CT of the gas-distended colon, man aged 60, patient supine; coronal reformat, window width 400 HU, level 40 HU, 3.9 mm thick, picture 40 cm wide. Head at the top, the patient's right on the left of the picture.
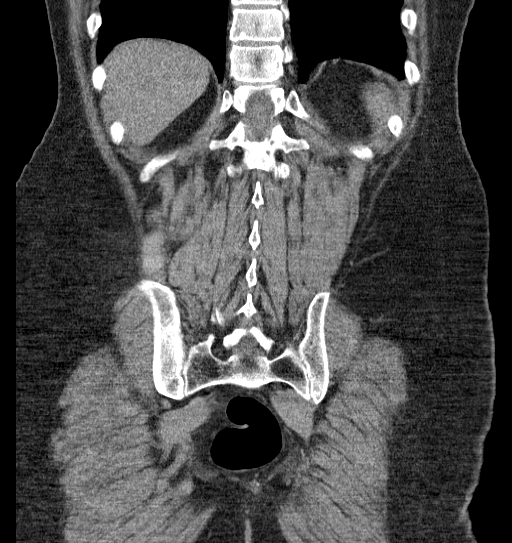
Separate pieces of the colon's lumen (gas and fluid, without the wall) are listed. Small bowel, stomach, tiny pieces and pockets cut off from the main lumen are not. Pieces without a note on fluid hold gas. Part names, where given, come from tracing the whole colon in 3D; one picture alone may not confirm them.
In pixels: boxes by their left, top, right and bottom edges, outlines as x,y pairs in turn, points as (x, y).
Colon lumen: one piece.
1. Rectum, near the midline: (l=213, t=399, r=280, b=467); 3.0 cm wide.